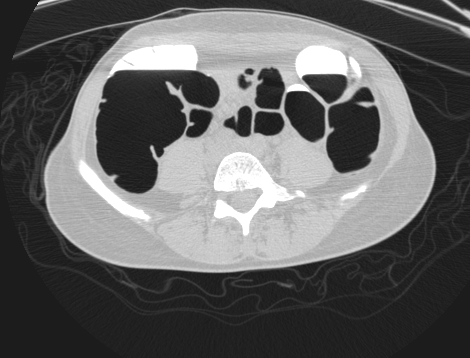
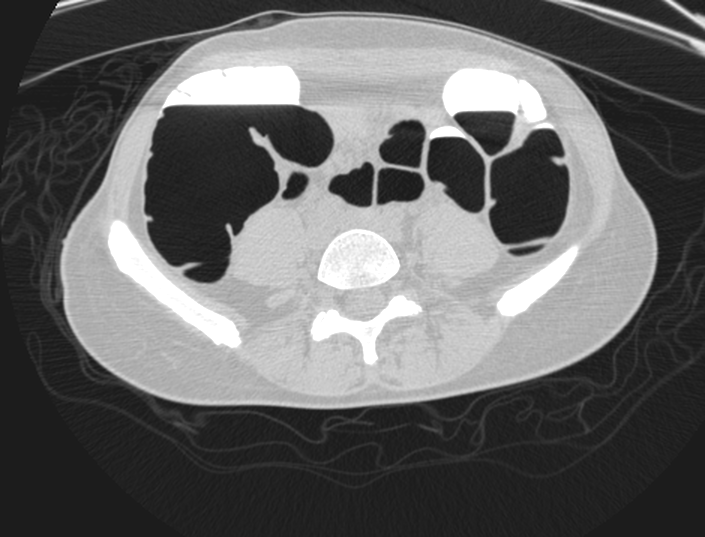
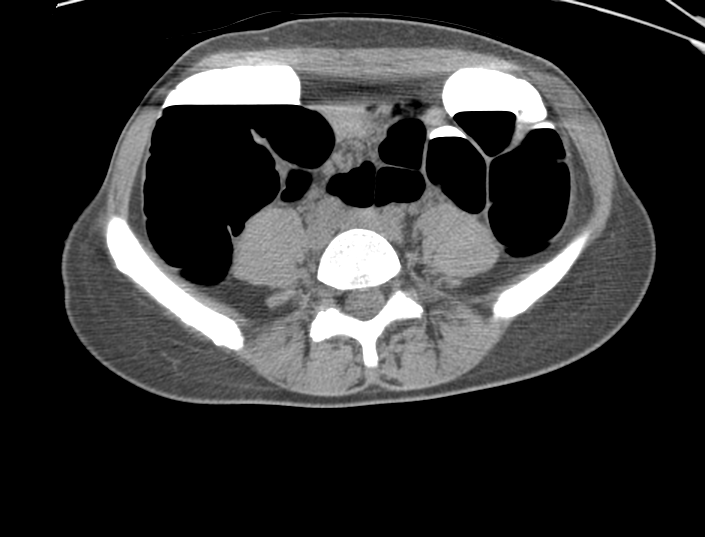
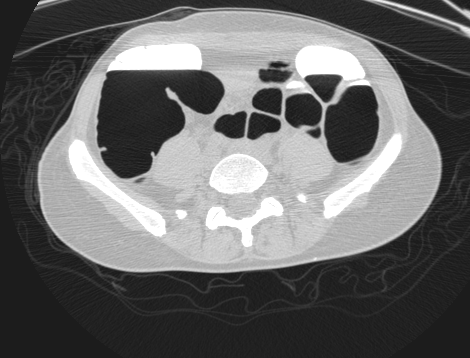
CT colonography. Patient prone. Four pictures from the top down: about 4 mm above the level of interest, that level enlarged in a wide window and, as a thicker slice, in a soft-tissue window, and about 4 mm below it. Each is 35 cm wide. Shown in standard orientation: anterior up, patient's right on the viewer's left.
The slice lies about 1 cm below the top of the iliac crests.
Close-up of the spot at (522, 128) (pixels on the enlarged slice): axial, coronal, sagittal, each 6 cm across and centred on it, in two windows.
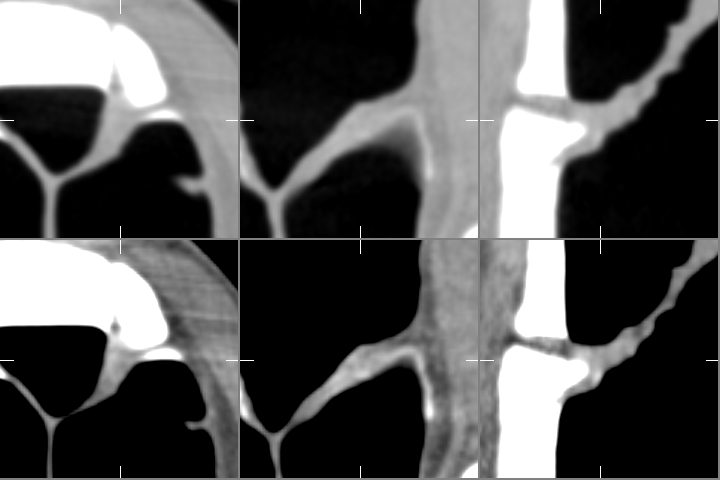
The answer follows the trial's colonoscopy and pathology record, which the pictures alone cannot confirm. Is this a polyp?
No polyp was recorded on CT or at colonoscopy, so this is likely a fold or residue.